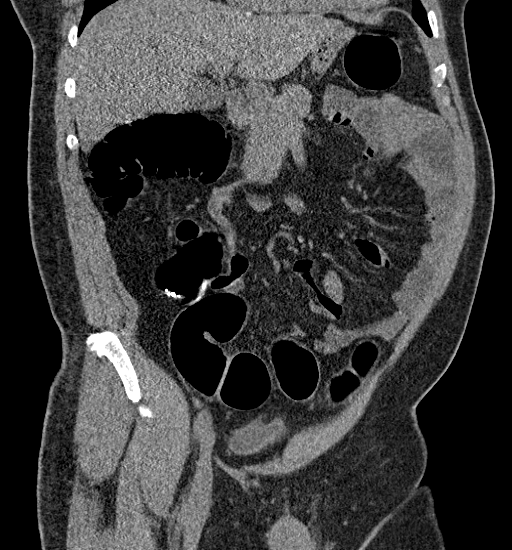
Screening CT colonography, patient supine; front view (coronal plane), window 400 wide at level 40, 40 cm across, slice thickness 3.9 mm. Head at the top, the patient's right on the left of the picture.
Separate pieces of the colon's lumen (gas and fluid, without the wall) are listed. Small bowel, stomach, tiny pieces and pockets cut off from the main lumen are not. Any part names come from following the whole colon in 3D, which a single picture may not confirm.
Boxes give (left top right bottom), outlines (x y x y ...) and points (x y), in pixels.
The open lumen of the colon shows in 8 places.
1. Stretch from the transverse colon to the ascending colon, on the patient's right: outline (179 115 200 116 208 130 212 123 222 129 221 136 227 145 223 169 213 179 203 180 206 172 201 169 194 176 190 165 185 174 176 168 172 175 160 173 157 165 153 172 146 171 135 156 132 160 138 171 131 172 119 164 116 180 138 177 139 190 127 195 116 209 109 209 108 201 116 197 111 192 100 195 95 190 92 180 98 178 94 175 103 172 91 168 92 152 102 144 109 147 107 136 120 127 132 128 134 122); 4.2 cm wide; no fluid.
2. Cecum, on the patient's right: outline (204 242 213 245 209 245 215 253 212 255 214 260 212 258 210 261 218 267 209 279 208 285 202 290 182 297 165 293 157 283 161 267 179 259 185 253 184 251 185 253 189 251 193 245); 3.0 cm wide; both gas and fluid.
3. Sigmoid colon, on the patient's right: outline (223 294 236 297 243 306 243 314 238 328 228 339 216 339 208 329 199 332 202 339 218 348 224 358 214 388 208 393 195 386 177 366 172 334 177 320 190 307 207 297); 3.3 cm wide; no fluid.
4. Sigmoid colon, near the midline: (222 354 268 408); 3.3 cm wide; filled with gas.
5. Sigmoid colon, on the patient's left: (274 343 317 398); 3.0 cm wide; gas only.
6. Sigmoid colon, on the patient's left: outline (349 374 354 378 354 383 349 385 343 393 336 395 333 391 334 381 343 380 346 378 346 375); 1.1 cm wide; gas only.
7. Splenic flexure running into the transverse colon, on the patient's left: (345 37 398 88); 3.7 cm wide; gas only.
8. Sigmoid-descending junction, on the patient's left: (355 346 374 370); 1.3 cm wide; gas only.